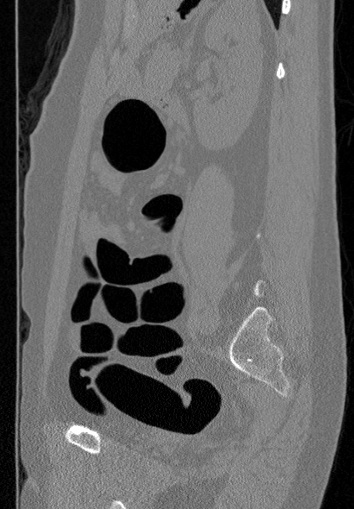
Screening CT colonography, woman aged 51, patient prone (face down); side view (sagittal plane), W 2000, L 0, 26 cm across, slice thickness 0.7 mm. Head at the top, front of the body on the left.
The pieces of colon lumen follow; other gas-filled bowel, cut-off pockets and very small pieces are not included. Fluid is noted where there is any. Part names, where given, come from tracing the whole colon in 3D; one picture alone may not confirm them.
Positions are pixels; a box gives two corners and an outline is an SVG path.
The plane lies 4 cm left of the midline. 2 separate pieces of colon lumen.
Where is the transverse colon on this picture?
x1=102 y1=99 x2=165 y2=172, 4.5 cm wide.
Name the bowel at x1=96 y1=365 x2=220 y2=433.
Sigmoid colon, 3.1 cm wide.